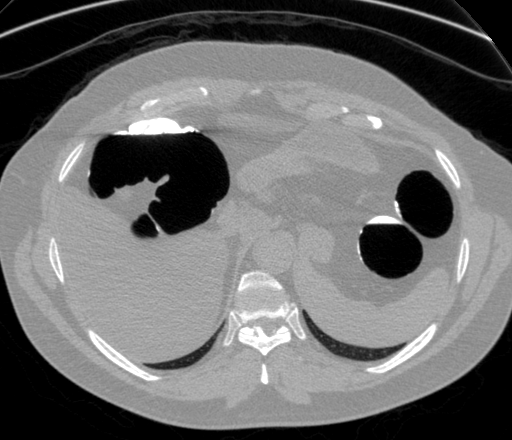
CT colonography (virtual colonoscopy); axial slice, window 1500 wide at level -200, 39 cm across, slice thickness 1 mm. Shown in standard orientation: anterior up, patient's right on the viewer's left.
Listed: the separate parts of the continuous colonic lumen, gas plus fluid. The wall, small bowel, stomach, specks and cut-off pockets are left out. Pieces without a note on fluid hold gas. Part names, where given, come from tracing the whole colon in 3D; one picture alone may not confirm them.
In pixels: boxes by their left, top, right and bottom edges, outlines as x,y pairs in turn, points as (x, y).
Patient prone (face down): fluid settles along the front wall.
Level: about 20 cm above the iliac crests. Colon lumen: 4 pieces.
| Part | Side | Place | Width | Content |
| --- | --- | --- | --- | --- |
| colonic loop | on the patient's right | outline (161,113,209,139,221,154,228,177,225,194,215,201,207,218,170,233,149,211,153,201,161,202,156,192,169,181,168,173,155,181,145,175,135,183,114,186,104,197,98,195,89,180,100,141,112,132,126,130,139,119) | 4.4 cm | 10% of it is fluid, tagged (1070 HU), fluid at (l=112, t=113, r=198, b=137) |
| colonic loop | on the patient's right | (l=134, t=215, r=156, b=235) | 1.2 cm | gas |
| colonic loop | on the patient's left | (l=360, t=216, r=421, b=277) | 4.0 cm | about 10% fluid, contrast-tagged, about 800 HU, up to 8 mm deep, fluid at (l=368, t=216, r=399, b=225) |
| colonic loop | on the patient's left | (l=397, t=171, r=451, b=236) | 3.7 cm | gas-filled; some tagged residue lies along the wall |